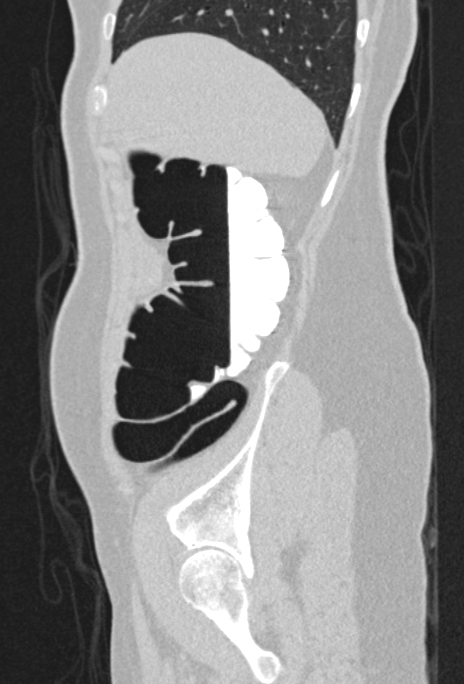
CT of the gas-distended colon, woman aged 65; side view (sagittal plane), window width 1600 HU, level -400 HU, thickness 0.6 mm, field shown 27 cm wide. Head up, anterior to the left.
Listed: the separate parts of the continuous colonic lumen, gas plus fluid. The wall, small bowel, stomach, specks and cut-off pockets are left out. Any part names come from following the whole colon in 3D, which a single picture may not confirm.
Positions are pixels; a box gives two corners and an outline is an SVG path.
Patient supine: fluid settles along the back wall.
The plane lies 9 cm right of the midline. The open lumen of the colon shows in one place.
1. Stretch from the hepatic flexure to the cecum: outline M138 153L158 157L154 170L160 173L167 162L185 158L198 162L201 177L216 165L260 183L283 239L280 256L263 257L285 259L289 274L284 297L275 302L278 321L267 335L256 336L259 347L247 351L244 368L215 364L214 370H222L217 380L186 382L188 388H204L201 394L150 418L123 417L117 407L119 371L132 368L124 358L127 340L137 336L129 329L132 317L141 307L152 313L151 302L160 295L183 307L169 288L182 294L181 285L215 283L176 279L175 270L188 262L169 258L174 240L195 238L201 228L172 235L170 219L165 237L158 238L142 226L130 161Z; 4.6 cm wide; 30% of it is fluid, tagged (900 HU), up to 39 mm deep, fluid at x1=223 y1=167 x2=289 y2=368, x1=212 y1=370 x2=222 y2=380 and x1=188 y1=386 x2=204 y2=398.